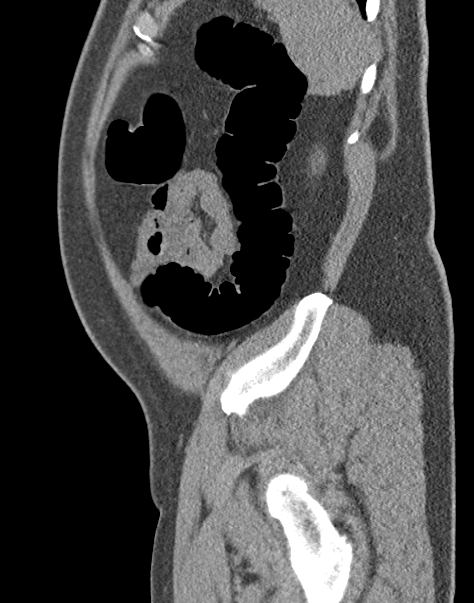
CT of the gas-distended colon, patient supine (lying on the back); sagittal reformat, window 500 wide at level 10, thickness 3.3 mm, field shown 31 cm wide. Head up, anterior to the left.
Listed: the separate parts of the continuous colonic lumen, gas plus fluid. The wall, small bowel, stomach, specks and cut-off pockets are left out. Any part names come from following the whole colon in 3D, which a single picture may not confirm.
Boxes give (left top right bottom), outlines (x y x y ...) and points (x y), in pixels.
The plane lies 10 cm left of the midline. The open lumen of the colon shows in 2 places.
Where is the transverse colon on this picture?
(108 97 182 182), 3.5 cm wide, gas-filled, no fluid.
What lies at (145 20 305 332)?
Descending colon running into the left colic (splenic) flexure, 3.7 cm wide, gas only.